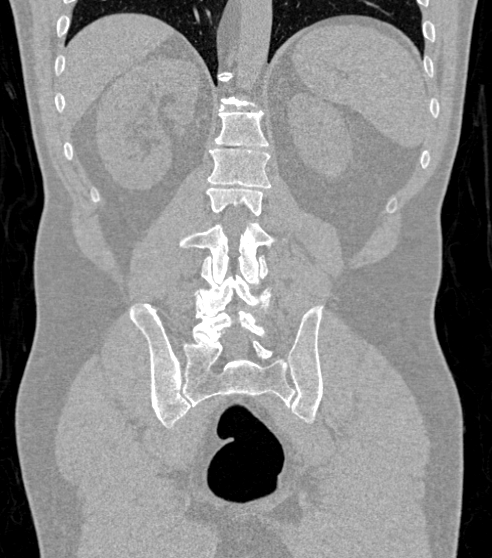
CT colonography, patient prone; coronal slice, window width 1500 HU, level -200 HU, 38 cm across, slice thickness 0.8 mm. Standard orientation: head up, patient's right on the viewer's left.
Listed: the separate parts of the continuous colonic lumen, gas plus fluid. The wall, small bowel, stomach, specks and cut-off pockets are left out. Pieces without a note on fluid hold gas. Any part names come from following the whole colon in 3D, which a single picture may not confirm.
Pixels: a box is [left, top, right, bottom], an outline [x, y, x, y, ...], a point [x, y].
One piece of colon lumen.
1. Rectum, near the midline: [208, 405, 283, 502]; 4.8 cm wide.